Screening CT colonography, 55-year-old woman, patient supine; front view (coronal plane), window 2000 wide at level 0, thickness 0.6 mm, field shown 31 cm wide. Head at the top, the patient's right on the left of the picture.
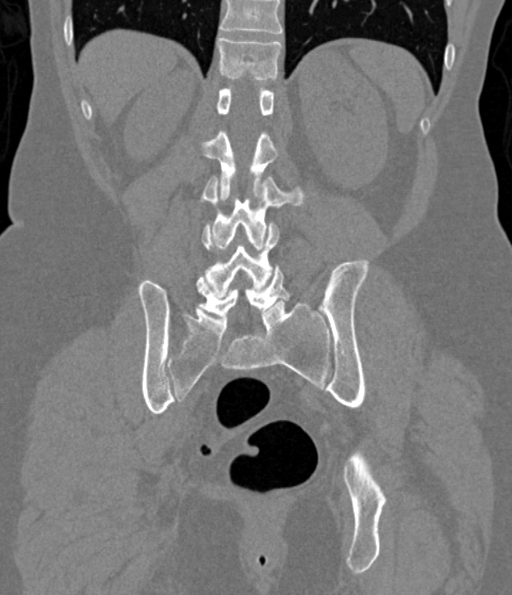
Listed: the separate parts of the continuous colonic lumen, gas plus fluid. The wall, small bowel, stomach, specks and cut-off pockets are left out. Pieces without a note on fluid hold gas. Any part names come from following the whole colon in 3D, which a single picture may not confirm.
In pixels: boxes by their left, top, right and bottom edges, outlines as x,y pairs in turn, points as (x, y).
The open lumen of the colon shows in 2 places.
Upper rectum or lowest sigmoid colon, near the midline, at (l=217, t=378, r=268, b=426): 2.4 cm wide. Rectum at (l=231, t=422, r=316, b=490): 3.5 cm wide.